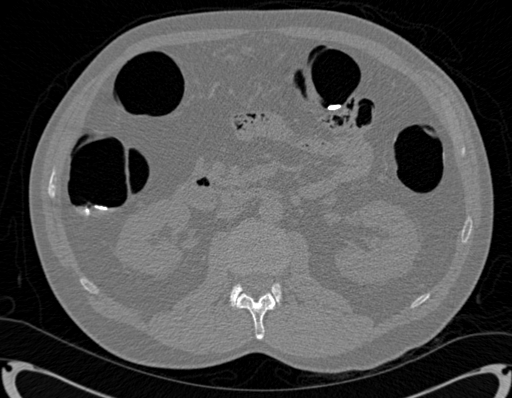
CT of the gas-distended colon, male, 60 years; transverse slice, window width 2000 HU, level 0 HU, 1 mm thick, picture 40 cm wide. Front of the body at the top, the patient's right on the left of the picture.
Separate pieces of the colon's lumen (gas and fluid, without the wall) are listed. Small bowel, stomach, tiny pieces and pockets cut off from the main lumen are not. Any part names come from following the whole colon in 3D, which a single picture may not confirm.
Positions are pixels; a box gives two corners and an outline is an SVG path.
The fluid lies against the posterior wall of the bowel, so the patient is supine (lying on the back).
The slice lies about 8 cm above the iliac crests. The open lumen of the colon shows in 6 places.
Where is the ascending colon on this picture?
On the patient's right, x1=68 y1=138 x2=126 y2=214, 4.3 cm wide, about 5% fluid, contrast-tagged, about 320 HU, up to 10 mm deep, fluid at x1=74 y1=202 x2=112 y2=214; on the patient's right, x1=129 y1=149 x2=148 y2=192, 1.4 cm wide, gas only.
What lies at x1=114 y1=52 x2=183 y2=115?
Transverse colon, 4.8 cm wide, no fluid.
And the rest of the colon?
Transverse colon, on the patient's left, x1=295 y1=71 x2=304 y2=93, 0.6 cm wide, no fluid.
Transverse colon, on the patient's left, x1=312 y1=49 x2=359 y2=109, 3.5 cm wide, about 5% fluid, tagged bright, near 2460 HU, up to 5 mm deep, fluid at x1=328 y1=104 x2=341 y2=109.
Descending colon, on the patient's left, x1=395 y1=125 x2=442 y2=191, 3.5 cm wide, gas-filled, no fluid.
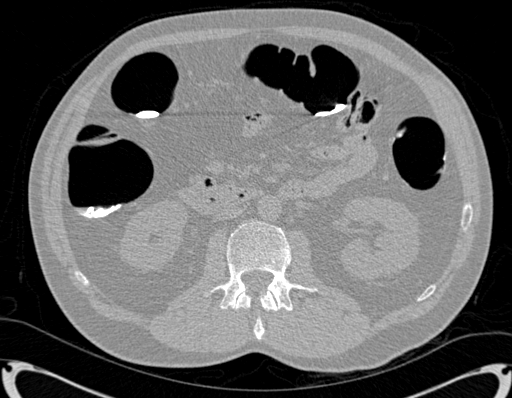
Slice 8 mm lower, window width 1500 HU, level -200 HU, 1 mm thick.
5 separate pieces of colon lumen.
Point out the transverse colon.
On the patient's right, x1=112 y1=53 x2=177 y2=117, 4.4 cm wide, about 5% fluid, tagged (2760 HU), up to 6 mm deep, fluid at x1=136 y1=110 x2=158 y2=117; on the patient's left, outline M267 44L276 46L278 53L283 48L290 50L294 54L293 66L298 56H305L312 78L317 71L312 58L316 47L328 46L347 57L358 78L346 96L345 107L318 116L281 87L270 86L247 73L245 67L251 52Z, 3.2 cm wide, fluid fills about 5%, tagged bright, near 1920 HU, fluid at x1=316 y1=102 x2=345 y2=116.
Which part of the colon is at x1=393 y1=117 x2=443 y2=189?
Descending colon, 3.7 cm wide, filled with gas.
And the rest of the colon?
Ascending colon, on the patient's right, x1=69 y1=140 x2=152 y2=217, 5.0 cm wide, fluid fills about 10%, tagged bright, near 910 HU, up to 12 mm deep, fluid at x1=75 y1=203 x2=121 y2=217.
Ascending colon, on the patient's right, outline M90 125L99 126L107 130L89 138L80 140L77 139L79 133L85 127Z, 0.9 cm wide, no fluid.
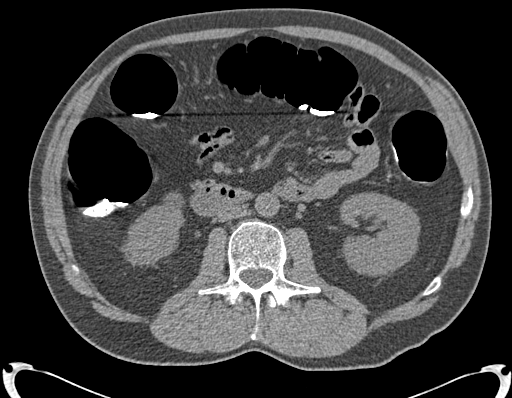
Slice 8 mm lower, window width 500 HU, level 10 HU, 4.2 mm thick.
4 separate pieces of colon lumen.
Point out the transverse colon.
On the patient's right, x1=111 y1=55 x2=176 y2=118, 4.5 cm wide, fluid fills about 5%, tagged (1880 HU), up to 5 mm deep, fluid at x1=134 y1=112 x2=156 y2=118; on the patient's left, outline M261 38L292 46L296 57L300 50L313 52L318 64L323 62L321 50L330 49L354 69L355 82L333 112L326 115L296 106L288 101L284 91L282 96L263 92L261 82L252 91L227 82L220 72L226 54L241 46L247 56L249 45Z, 3.9 cm wide, under 5% fluid, tagged (1930 HU), fluid at x1=299 y1=104 x2=333 y2=115.
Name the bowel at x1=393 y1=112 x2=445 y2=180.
Descending colon, 3.8 cm wide, gas-filled; some tagged residue lies along the wall.
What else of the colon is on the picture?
Ascending colon, on the patient's right, x1=70 y1=119 x2=150 y2=216, 5.0 cm wide, 10% of it is fluid, contrast-tagged, about 830 HU, up to 16 mm deep, fluid at x1=85 y1=197 x2=128 y2=216.